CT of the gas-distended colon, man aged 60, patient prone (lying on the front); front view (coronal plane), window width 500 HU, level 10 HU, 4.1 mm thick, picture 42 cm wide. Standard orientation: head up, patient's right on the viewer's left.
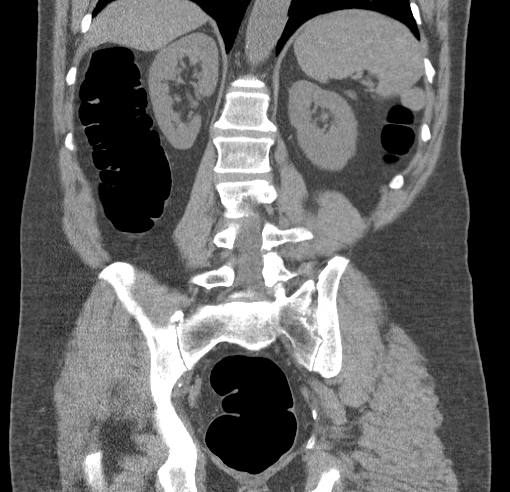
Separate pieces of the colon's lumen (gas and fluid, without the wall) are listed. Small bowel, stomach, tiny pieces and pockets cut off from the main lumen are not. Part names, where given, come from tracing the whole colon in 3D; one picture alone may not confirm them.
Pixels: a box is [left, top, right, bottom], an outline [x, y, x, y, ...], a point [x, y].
Colon lumen: 4 pieces.
1. Stretch from the right colic (hepatic) flexure to the upper cecum or lowest ascending colon, on the patient's right: outline [120, 48, 130, 56, 116, 61, 134, 65, 138, 73, 139, 83, 130, 90, 145, 95, 145, 104, 131, 108, 143, 112, 132, 118, 151, 120, 146, 129, 156, 133, 169, 172, 160, 213, 147, 216, 152, 224, 143, 230, 121, 229, 108, 216, 102, 185, 117, 184, 102, 180, 101, 173, 119, 173, 121, 167, 96, 165, 94, 152, 108, 148, 94, 147, 103, 142, 91, 143, 86, 129, 101, 123, 83, 123, 80, 116, 83, 103, 102, 102, 96, 95, 81, 97, 94, 54]; 4.2 cm wide; filled with gas.
2. Rectum near the sigmoid colon, across the midline: [207, 357, 295, 472]; 4.6 cm wide; filled with gas.
3. Descending colon, on the patient's left: [383, 125, 411, 152]; 2.2 cm wide; no fluid.
4. Descending colon, on the patient's left: [390, 109, 409, 122]; 1.1 cm wide; gas only.